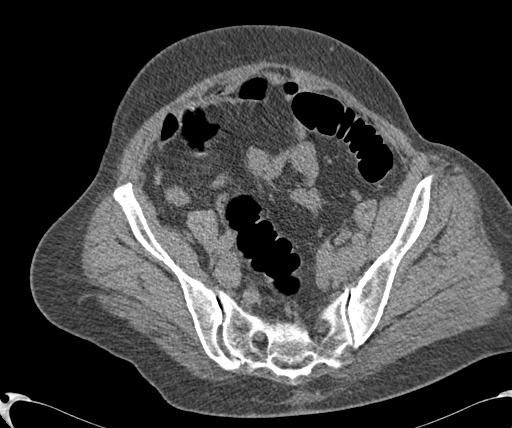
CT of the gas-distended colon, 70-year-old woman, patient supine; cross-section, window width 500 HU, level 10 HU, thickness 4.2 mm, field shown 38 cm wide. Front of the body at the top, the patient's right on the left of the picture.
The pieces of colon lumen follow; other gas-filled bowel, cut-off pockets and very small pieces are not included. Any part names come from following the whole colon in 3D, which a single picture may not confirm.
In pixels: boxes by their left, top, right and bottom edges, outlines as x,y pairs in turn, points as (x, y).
Height: about 7 cm below the top of the iliac crests. Colon lumen: 4 pieces.
1. Cecum, on the patient's right: outline (189,115,191,115,193,120,199,126,197,128,199,130,201,128,209,126,214,128,213,131,201,140,198,139,192,141,192,136,187,127,190,122); 0.8 cm wide; filled with gas.
2. Sigmoid colon, near the midline: outline (245,199,258,208,255,214,257,218,252,224,256,226,266,222,275,234,272,241,286,241,290,246,287,253,297,257,297,265,286,275,295,283,292,288,282,288,275,276,258,269,253,264,253,258,246,255,240,247,240,233,232,225,229,211,233,203); 2.4 cm wide; no fluid.
3. Sigmoid colon, on the patient's left: outline (304,93,322,96,338,102,342,107,341,115,343,117,347,115,348,110,353,114,340,137,338,133,343,125,344,119,342,117,335,124,333,133,327,133,319,130,317,124,309,127,296,115,292,106,293,101,296,96); 2.2 cm wide; gas-filled, no fluid.
4. Sigmoid colon near the descending colon, on the patient's left: outline (358,120,365,127,369,126,373,129,372,134,381,139,380,145,385,146,390,155,388,168,383,175,374,181,365,177,359,167,359,164,364,159,362,156,358,156,360,150,358,148,352,150,350,146,352,140,350,138,345,140); 2.0 cm wide; no fluid.